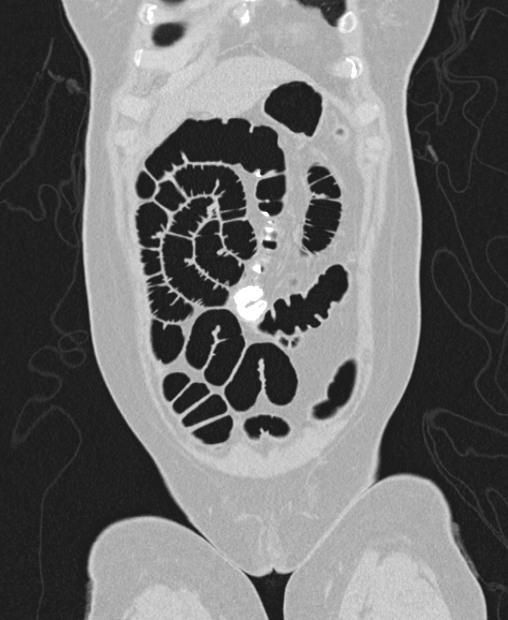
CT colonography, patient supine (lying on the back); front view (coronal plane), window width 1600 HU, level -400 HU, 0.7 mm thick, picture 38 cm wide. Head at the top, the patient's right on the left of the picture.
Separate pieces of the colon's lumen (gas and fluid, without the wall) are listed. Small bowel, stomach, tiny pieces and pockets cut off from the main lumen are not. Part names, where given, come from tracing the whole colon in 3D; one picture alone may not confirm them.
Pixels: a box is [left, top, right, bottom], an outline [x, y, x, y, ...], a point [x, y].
The open lumen of the colon shows in 10 places.
| Part | Side | Place | Width | Content |
| --- | --- | --- | --- | --- |
| ascending colon near the right colic (hepatic) flexure | on the patient's right | [137, 172, 154, 197] | 1.3 cm | gas only |
| transverse colon running into the right colic (hepatic) flexure | near the midline | outline [235, 118, 249, 123, 249, 133, 262, 126, 276, 133, 276, 144, 283, 156, 282, 171, 270, 168, 261, 174, 259, 167, 250, 172, 240, 162, 191, 161, 182, 150, 179, 152, 183, 162, 171, 162, 171, 170, 164, 170, 158, 179, 148, 170, 146, 160, 186, 120, 219, 119, 226, 124] | 3.0 cm | gas-filled, no fluid |
| cecum near the ascending colon | on the patient's right | outline [171, 373, 182, 373, 186, 375, 186, 377, 189, 380, 179, 390, 179, 392, 169, 400, 164, 393, 163, 384, 167, 375] | 1.4 cm | no fluid |
| cecum | on the patient's right | outline [193, 383, 204, 384, 208, 390, 208, 393, 190, 404, 181, 412, 176, 411, 173, 407, 174, 402] | 1.2 cm | gas only |
| cecum | on the patient's right | outline [213, 395, 217, 395, 221, 398, 225, 404, 226, 410, 222, 413, 202, 419, 201, 421, 191, 425, 185, 425, 183, 419, 189, 413, 196, 409, 200, 404] | 1.4 cm | gas-filled, no fluid |
| cecum | on the patient's right | outline [226, 416, 229, 416, 231, 418, 231, 427, 228, 431, 228, 436, 225, 440, 208, 443, 195, 435, 194, 431, 197, 429, 213, 423, 216, 420] | 1.5 cm | filled with gas |
| transverse colon | near the midline | outline [253, 286, 257, 287, 257, 289, 261, 291, 261, 294, 256, 299, 247, 301, 245, 305, 249, 306, 252, 304, 256, 304, 258, 301, 264, 301, 265, 309, 260, 314, 259, 319, 246, 319, 242, 317, 241, 314, 244, 309, 238, 306, 237, 302, 235, 301, 235, 297, 241, 291, 245, 290, 246, 287] | 1.2 cm | filled with fluid, contrast-tagged, about 1790 HU |
| transverse colon | near the midline | [256, 175, 284, 215] | 1.7 cm | filled with gas |
| transverse colon | on the patient's left | outline [334, 265, 341, 266, 346, 272, 346, 289, 338, 300, 332, 299, 329, 302, 325, 318, 317, 312, 313, 314, 319, 322, 317, 326, 307, 323, 306, 328, 302, 329, 296, 324, 291, 334, 280, 328, 272, 334, 260, 327, 268, 311, 270, 317, 274, 321, 276, 319, 274, 304, 278, 299, 282, 299, 287, 307, 291, 305, 292, 295, 300, 295, 305, 299, 318, 283, 319, 277, 325, 275] | 2.0 cm | gas only |
| sigmoid colon | on the patient's left | outline [348, 361, 351, 361, 354, 366, 354, 376, 347, 399, 337, 406, 330, 414, 324, 417, 318, 417, 315, 414, 315, 408, 317, 405, 329, 400, 329, 387, 335, 381, 335, 377, 340, 368] | 1.6 cm | filled with gas |